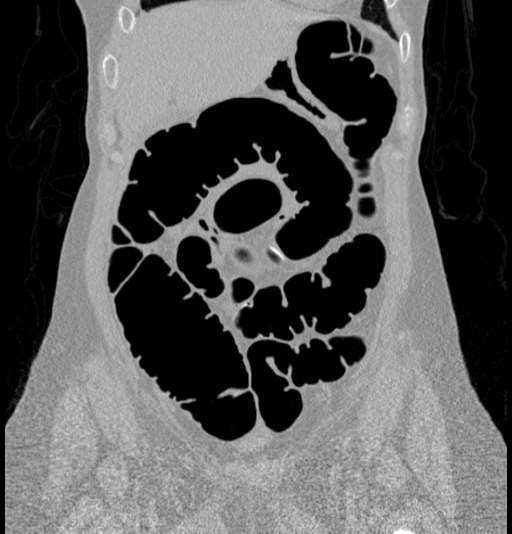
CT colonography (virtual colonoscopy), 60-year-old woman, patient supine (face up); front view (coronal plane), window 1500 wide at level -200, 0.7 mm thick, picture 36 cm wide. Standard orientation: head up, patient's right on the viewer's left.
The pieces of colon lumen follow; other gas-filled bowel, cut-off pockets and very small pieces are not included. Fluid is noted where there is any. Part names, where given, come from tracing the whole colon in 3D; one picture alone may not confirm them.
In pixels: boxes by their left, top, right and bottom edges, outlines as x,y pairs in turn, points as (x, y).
Colon lumen: 12 pieces.
Ascending colon, on the patient's right, at outline (125,247,133,247,137,249,141,253,141,256,134,267,119,282,112,292,108,279,111,257,116,249): 1.7 cm wide. Ascending colon, on the patient's right, at (l=113, t=225, r=129, b=243): 0.8 cm wide. Cecum near the ascending colon, on the patient's right, at outline (149,255,160,257,168,266,168,277,175,272,188,286,183,301,196,293,209,310,203,319,216,315,221,330,232,337,247,373,247,386,229,386,216,398,235,399,247,392,252,395,254,424,242,435,225,440,207,432,193,413,181,405,196,399,177,400,176,395,170,396,169,390,160,387,158,377,141,367,142,355,133,354,115,298): 5.6 cm wide. Transverse colon running into the right colic (hepatic) flexure, across the midline, at outline (236,98,275,102,313,125,351,179,344,204,351,215,348,226,315,252,298,259,286,255,278,232,310,202,299,202,298,190,283,179,289,174,278,169,280,151,268,162,253,141,257,160,241,163,233,157,237,169,224,178,217,173,215,185,203,182,207,193,196,192,199,202,187,218,167,226,148,209,163,230,150,242,137,242,119,221,119,208,129,184,138,182,129,179,138,151,149,157,145,142,152,135,186,123,195,129,206,109): 4.4 cm wide, gas, with bright residue at its wall. Sigmoid colon, on the patient's right, at outline (188,237,198,237,208,245,210,261,205,264,205,267,217,271,218,278,223,286,219,294,211,297,206,295,207,289,195,286,179,268,177,262,178,248,181,241): 2.2 cm wide. Sigmoid colon, near the midline, at (l=214, t=179, r=280, b=232): 3.2 cm wide. Transverse colon, near the midline, at (l=233, t=278, r=253, b=301): 1.4 cm wide. Transverse colon, on the patient's left, at outline (365,233,380,241,383,265,376,284,363,289,362,308,355,313,349,311,350,319,342,327,321,333,316,330,315,316,309,326,300,313,298,318,303,327,297,333,289,325,290,339,277,337,272,331,268,335,259,331,253,337,244,335,238,326,241,311,253,308,259,290,277,287,280,304,286,309,289,303,284,286,297,274,309,272,313,282,316,273,321,279,320,286,330,287,332,281,323,271,328,257): 3.3 cm wide. Sigmoid colon, near the midline, at outline (335,337,360,340,364,352,349,364,340,354,344,371,332,380,318,378,314,383,296,385,290,362,285,374,273,355,265,356,267,366,286,380,282,391,293,389,299,393,301,402,291,424,281,431,269,427,252,387,247,355,250,346,260,340,273,340,299,354,301,345,309,348,311,340,318,339,331,351,330,339): 2.6 cm wide. Transverse colon near the left colic (splenic) flexure, on the patient's left, at outline (323,22,345,24,348,49,331,51,329,58,368,59,373,67,369,78,382,76,395,97,389,127,365,159,366,168,357,168,360,159,350,154,344,139,346,126,365,124,367,118,344,119,313,94,297,70,295,57,301,33,308,26): 3.7 cm wide. Left colic (splenic) flexure, on the patient's left, at (l=351, t=26, r=360, b=51): 0.7 cm wide. Transverse colon, on the patient's left, at (l=360, t=198, r=373, b=214): 0.9 cm wide.